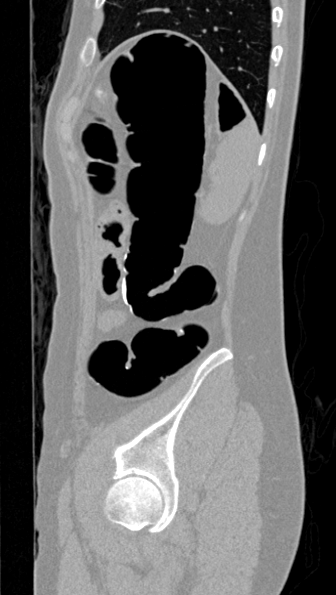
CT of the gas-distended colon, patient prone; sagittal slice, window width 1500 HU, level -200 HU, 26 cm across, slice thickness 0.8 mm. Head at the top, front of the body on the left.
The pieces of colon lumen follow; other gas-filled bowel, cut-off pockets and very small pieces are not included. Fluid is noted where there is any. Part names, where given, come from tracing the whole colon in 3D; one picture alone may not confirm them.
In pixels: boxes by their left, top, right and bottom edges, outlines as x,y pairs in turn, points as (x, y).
The plane lies 10 cm left of the midline. Colon lumen: 4 pieces.
Transverse colon at (l=82, t=124, r=116, b=162): 2.3 cm wide. Transverse colon at (l=88, t=162, r=114, b=193): 1.5 cm wide. Sigmoid-descending junction at outline (191,325,206,332,205,344,196,345,199,351,189,362,173,373,161,375,160,381,143,393,118,394,89,372,90,358,104,342,120,341,125,345,124,368,129,370,132,359,136,358,131,344,139,332,154,328,173,331,180,337,185,334,184,328): 3.6 cm wide. Descending colon running into the left colic (splenic) flexure at (l=111, t=34, r=215, b=321): 6.6 cm wide, gas, with bright residue at its wall.